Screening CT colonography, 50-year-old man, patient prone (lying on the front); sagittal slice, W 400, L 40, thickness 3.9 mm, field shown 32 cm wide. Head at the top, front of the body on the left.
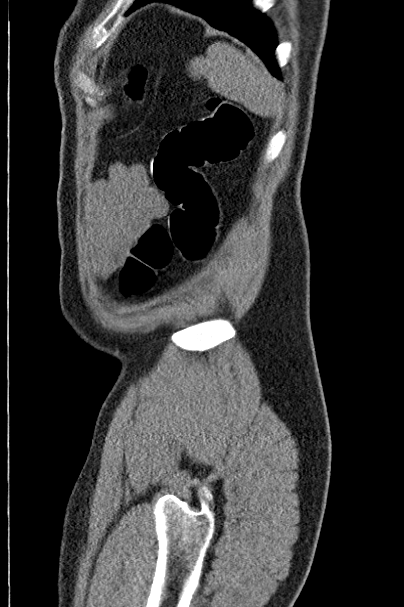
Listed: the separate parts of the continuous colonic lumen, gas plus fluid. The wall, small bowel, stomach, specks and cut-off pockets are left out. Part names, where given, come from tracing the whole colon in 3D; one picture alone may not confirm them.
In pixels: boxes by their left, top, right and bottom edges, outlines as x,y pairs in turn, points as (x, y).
The plane lies 14 cm left of the midline. 4 separate pieces of colon lumen.
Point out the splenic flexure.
(l=128, t=71, r=143, b=95), 0.7 cm wide, filled with gas.
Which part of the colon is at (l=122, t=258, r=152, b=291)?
Sigmoid colon, 2.1 cm wide, gas only.
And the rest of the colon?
Sigmoid colon, (l=134, t=228, r=170, b=266), 2.4 cm wide, no fluid.
Descending colon, outline (221,107,239,111,251,134,236,154,227,159,211,162,203,158,199,165,185,165,205,183,216,213,207,246,199,255,189,257,175,242,171,228,171,215,178,210,185,212,185,203,167,197,167,191,155,178,155,160,169,134,180,134,189,125,213,120), 3.2 cm wide, filled with gas.